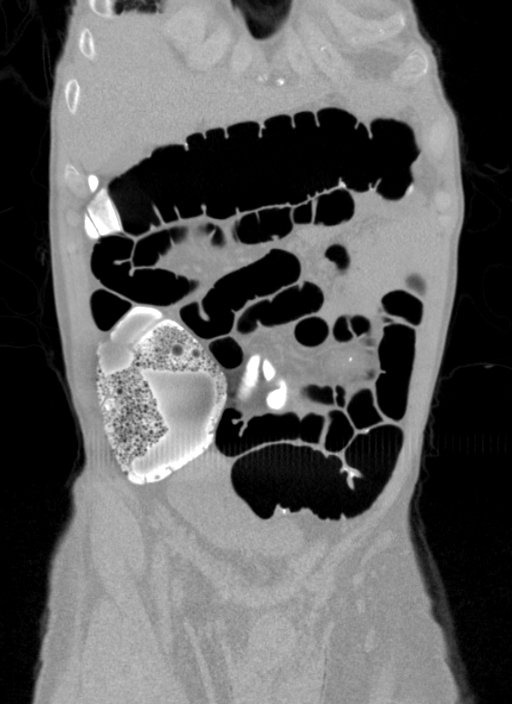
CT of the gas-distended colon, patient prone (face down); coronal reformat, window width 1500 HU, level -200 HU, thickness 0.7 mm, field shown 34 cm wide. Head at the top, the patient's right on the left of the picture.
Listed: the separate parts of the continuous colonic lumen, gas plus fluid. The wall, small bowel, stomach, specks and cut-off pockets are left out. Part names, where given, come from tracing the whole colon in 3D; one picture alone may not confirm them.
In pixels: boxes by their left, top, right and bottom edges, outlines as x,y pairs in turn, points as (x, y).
6 separate pieces of colon lumen.
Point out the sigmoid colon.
On the patient's left, outline (384,425,401,432,400,447,395,450,393,466,380,491,357,514,348,516,341,511,337,518,323,518,309,506,292,511,278,502,272,514,262,517,235,489,232,471,238,460,266,447,290,444,319,451,324,457,337,457,341,462,337,470,341,473,346,469,345,481,352,490,350,472,358,469,346,461,346,450,358,435), 4.1 cm wide, almost all gas; near the midline, outline (256,355,259,356,261,360,268,360,274,367,275,373,272,378,268,379,263,370,259,369,254,384,250,386,247,390,245,390,245,378,248,363,252,357), 0.9 cm wide, fluid-filled, almost no gas, tagged (690 HU); near the midline, outline (281,382,283,382,283,384,286,387,285,403,280,408,272,408,268,404,267,399,270,393,279,389,281,386), 1.1 cm wide, filled with fluid, contrast-tagged, about 1060 HU.
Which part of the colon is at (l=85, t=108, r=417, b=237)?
Transverse colon, 4.9 cm wide, 5% of it is fluid, tagged (570 HU), fluid at (l=85, t=191, r=123, b=236).
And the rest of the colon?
Transverse colon near the hepatic flexure, on the patient's right, (l=88, t=175, r=98, b=188), 0.6 cm wide, fluid-filled, almost no gas, contrast-tagged, about 1120 HU.
Cecum near the ascending colon, on the patient's right, (l=97, t=307, r=224, b=483), 7.2 cm wide, both gas and fluid.